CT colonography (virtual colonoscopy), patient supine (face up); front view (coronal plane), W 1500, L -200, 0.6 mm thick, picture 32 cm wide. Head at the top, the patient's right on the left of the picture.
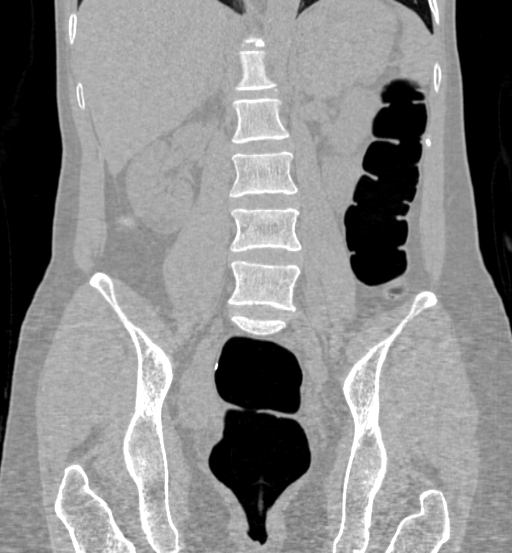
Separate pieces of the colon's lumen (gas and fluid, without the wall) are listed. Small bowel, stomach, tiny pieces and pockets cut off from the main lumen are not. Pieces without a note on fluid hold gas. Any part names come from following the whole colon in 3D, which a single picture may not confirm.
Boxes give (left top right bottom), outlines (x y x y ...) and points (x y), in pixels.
The open lumen of the colon shows in 2 places.
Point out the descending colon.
On the patient's left, outline (396 81 406 82 421 93 422 99 410 101 424 105 426 118 418 141 420 155 413 164 418 174 415 191 410 201 401 201 408 206 405 213 394 216 406 223 405 240 396 247 404 252 405 268 388 281 368 284 352 268 351 256 356 252 348 247 345 215 350 206 358 204 354 193 363 175 373 180 379 178 363 167 371 143 400 144 396 137 373 133 377 114 391 104 383 100 382 93), 3.3 cm wide.
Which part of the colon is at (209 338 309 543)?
Rectum near the sigmoid colon, 5.1 cm wide.